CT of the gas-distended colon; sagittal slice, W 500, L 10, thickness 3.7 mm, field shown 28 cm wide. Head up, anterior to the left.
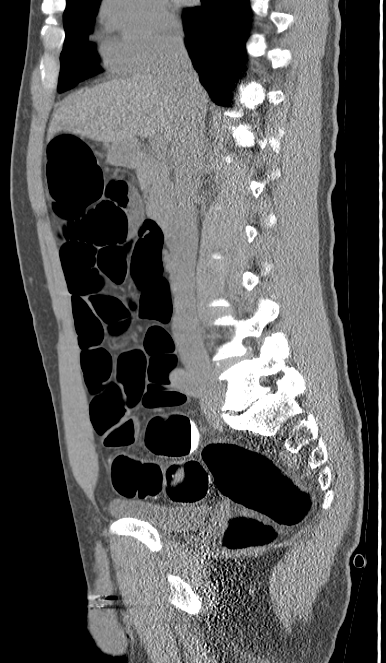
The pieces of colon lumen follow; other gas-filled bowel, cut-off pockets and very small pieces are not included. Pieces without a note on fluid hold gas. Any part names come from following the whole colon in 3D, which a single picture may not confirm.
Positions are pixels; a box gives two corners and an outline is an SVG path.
The fluid lies against the back wall of the bowel, so the patient is supine.
The plane lies 2 cm right of the midline. 6 separate pieces of colon lumen.
Transverse colon at x1=47 y1=137 x2=102 y2=216: 3.8 cm wide. Sigmoid colon at x1=113 y1=457 x2=161 y2=496: 2.1 cm wide. Sigmoid colon at x1=146 y1=416 x2=197 y2=454: 2.6 cm wide, fluid fills about 10%, tagged bright, near 790 HU, up to 7 mm deep, fluid at x1=189 y1=422 x2=197 y2=450. Sigmoid colon at outline M189 462H196L206 474L207 494L192 500H178L172 498L168 493L176 492L177 489L180 488L187 480L185 466Z: 1.6 cm wide. Rectum near the sigmoid colon at outline M214 445L234 446L264 459L304 495L308 507L303 515L291 523L279 522L224 494L203 457V451Z: 3.6 cm wide. Rectum at x1=225 y1=520 x2=271 y2=547: 1.9 cm wide.